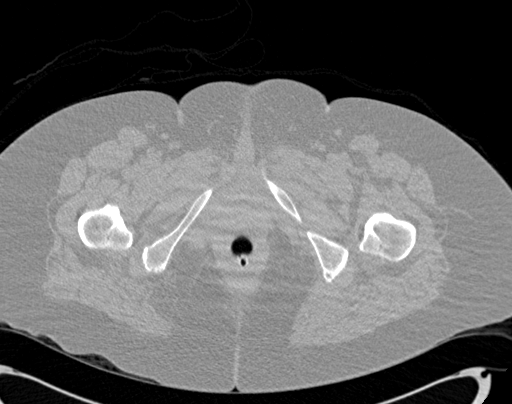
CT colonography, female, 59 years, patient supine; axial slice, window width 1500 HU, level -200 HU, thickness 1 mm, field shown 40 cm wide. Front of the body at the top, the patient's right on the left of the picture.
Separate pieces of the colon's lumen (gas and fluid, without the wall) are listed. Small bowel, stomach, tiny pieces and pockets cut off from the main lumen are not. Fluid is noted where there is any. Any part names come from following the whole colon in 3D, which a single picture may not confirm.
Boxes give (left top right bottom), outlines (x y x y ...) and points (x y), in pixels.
The slice lies about 19 cm below the top of the iliac crests. The open lumen of the colon shows in one place.
1. Rectum, near the midline: (233 239 250 252); 0.9 cm wide.